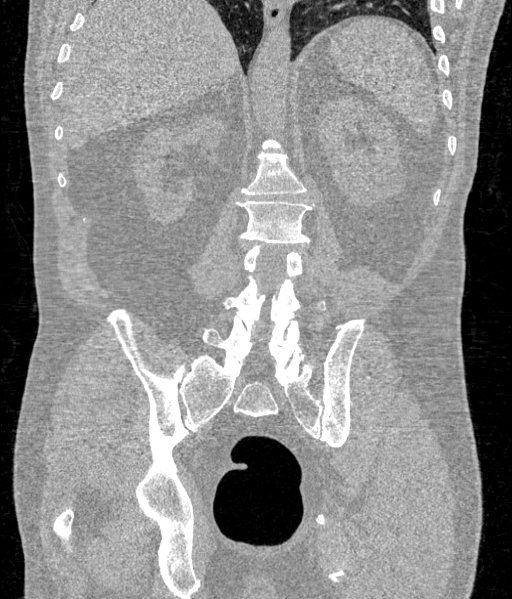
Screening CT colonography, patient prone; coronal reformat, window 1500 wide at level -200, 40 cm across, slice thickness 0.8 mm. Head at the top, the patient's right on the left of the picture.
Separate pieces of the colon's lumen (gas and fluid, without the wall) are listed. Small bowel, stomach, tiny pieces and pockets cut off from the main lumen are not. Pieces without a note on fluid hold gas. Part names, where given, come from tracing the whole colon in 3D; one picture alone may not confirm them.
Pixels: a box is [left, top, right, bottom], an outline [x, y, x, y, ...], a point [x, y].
Colon lumen: one piece.
1. Rectum near the sigmoid colon, across the midline: [214, 436, 302, 545]; 6.1 cm wide.